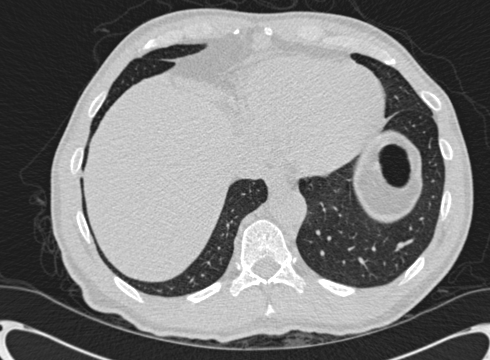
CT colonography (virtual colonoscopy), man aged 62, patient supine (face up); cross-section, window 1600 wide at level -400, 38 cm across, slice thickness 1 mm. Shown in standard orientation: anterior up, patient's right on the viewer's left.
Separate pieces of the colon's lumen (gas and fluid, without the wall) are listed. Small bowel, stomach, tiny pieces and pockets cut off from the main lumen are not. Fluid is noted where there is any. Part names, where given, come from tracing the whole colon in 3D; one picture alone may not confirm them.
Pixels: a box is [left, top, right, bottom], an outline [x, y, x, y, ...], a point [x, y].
Height: about 18 cm above the top of the iliac crests. Colon lumen: one piece.
1. Splenic flexure, on the patient's left: [380, 145, 409, 186]; 2.0 cm wide.